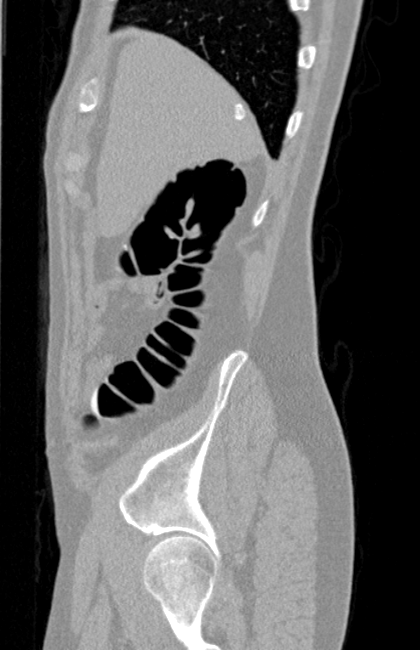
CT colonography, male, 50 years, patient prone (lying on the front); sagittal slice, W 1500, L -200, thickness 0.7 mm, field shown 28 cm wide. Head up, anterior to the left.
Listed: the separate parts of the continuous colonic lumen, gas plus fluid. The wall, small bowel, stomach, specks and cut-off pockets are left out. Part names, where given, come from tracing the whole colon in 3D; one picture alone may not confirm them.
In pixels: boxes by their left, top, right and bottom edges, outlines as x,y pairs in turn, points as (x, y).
The plane lies 12 cm right of the midline. The open lumen of the colon shows in 9 places.
| Part | Place | Width | Content |
| --- | --- | --- | --- |
| upper cecum or lowest ascending colon | outline (103,384,106,385,115,395,120,397,123,401,132,407,132,410,122,412,119,415,111,416,102,415,99,411,95,411,92,406,94,390,99,389) | 1.6 cm | about 15% fluid, tagged bright, near 500 HU, up to 5 mm deep, fluid at (l=92, t=389, r=99, b=411) |
| upper cecum or lowest ascending colon | outline (130,361,139,369,152,389,152,398,149,402,136,402,128,398,109,380,116,366) | 1.9 cm | filled with gas |
| transverse colon near the right colic (hepatic) flexure | (l=121, t=253, r=135, b=275) | 0.7 cm | filled with gas |
| stretch from the transverse colon to the ascending colon | outline (213,160,225,160,232,164,231,171,240,171,245,193,212,243,210,258,204,263,183,260,204,250,196,248,182,253,184,239,202,235,199,221,187,229,195,206,191,196,177,221,181,235,165,224,162,226,167,237,178,242,175,258,165,268,159,268,158,274,142,274,131,244,134,231,178,174,197,166,202,168) | 3.2 cm | gas only |
| ascending colon | outline (142,347,158,361,173,368,178,373,174,375,169,384,162,385,159,383,138,360,138,354) | 1.2 cm | no fluid |
| ascending colon | outline (163,322,173,324,193,339,189,354,182,354,176,350,174,351,184,361,181,367,175,365,147,343,147,338,150,334,163,346,172,351,174,350,171,348,170,344,156,332,155,328) | 1.3 cm | filled with gas |
| ascending colon | (l=168, t=265, r=201, b=291) | 1.4 cm | filled with gas |
| ascending colon | outline (174,309,179,309,191,313,191,315,195,318,197,322,196,327,182,325,181,323,171,319,169,316,170,311) | 0.9 cm | gas-filled, no fluid |
| ascending colon | (l=173, t=290, r=202, b=306) | 0.9 cm | no fluid |